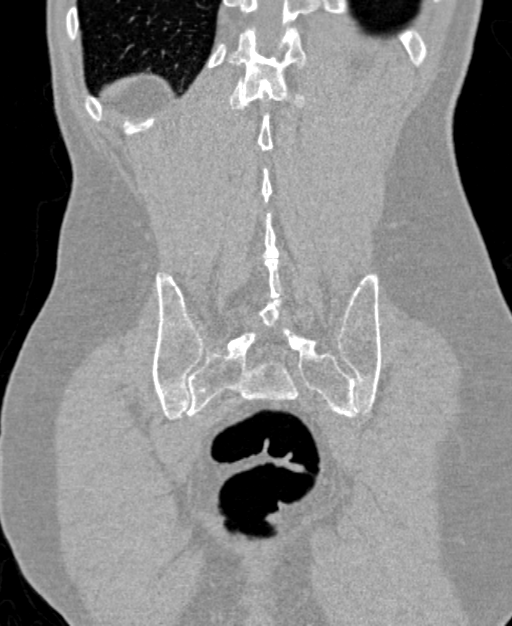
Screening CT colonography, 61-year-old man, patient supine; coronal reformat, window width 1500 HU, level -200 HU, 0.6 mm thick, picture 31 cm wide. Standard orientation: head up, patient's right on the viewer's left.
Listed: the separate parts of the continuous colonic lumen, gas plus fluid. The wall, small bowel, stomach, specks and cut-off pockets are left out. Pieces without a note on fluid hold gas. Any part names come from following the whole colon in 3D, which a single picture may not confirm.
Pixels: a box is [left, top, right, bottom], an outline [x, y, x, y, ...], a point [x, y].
Colon lumen: one piece.
| Part | Side | Place | Width |
| --- | --- | --- | --- |
| stretch from the rectum to the sigmoid colon | near the midline | outline [261, 411, 297, 418, 310, 434, 318, 458, 318, 470, 310, 474, 313, 483, 305, 493, 288, 503, 278, 499, 277, 509, 263, 517, 271, 529, 268, 536, 226, 526, 228, 517, 220, 506, 220, 491, 225, 482, 265, 464, 300, 474, 311, 472, 303, 463, 290, 460, 291, 450, 283, 457, 270, 455, 268, 437, 263, 439, 260, 452, 238, 460, 218, 461, 212, 455, 218, 434] | 3.1 cm |